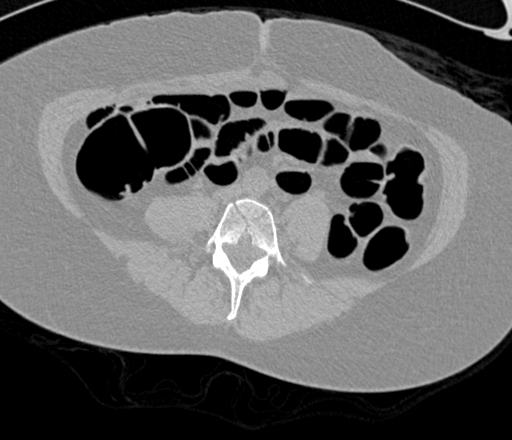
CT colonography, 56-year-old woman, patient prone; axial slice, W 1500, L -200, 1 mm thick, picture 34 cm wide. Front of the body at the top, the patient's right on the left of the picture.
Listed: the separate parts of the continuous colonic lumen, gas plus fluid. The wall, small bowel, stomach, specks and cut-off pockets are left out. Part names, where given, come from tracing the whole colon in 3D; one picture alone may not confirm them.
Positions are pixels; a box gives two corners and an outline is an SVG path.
Level: about 2 cm above the iliac crests. 4 separate pieces of colon lumen.
Ascending colon, on the patient's right, at x1=77 y1=108 x2=190 y2=198: 4.0 cm wide, filled with gas. Upper cecum or lowest ascending colon, on the patient's right, at x1=192 y1=120 x2=208 y2=136: 0.7 cm wide, no fluid. Descending colon, on the patient's left, at x1=364 y1=227 x2=407 y2=269: 2.2 cm wide, gas-filled, no fluid. Transverse colon, on the patient's left, at x1=383 y1=150 x2=423 y2=218: 2.2 cm wide, gas only.